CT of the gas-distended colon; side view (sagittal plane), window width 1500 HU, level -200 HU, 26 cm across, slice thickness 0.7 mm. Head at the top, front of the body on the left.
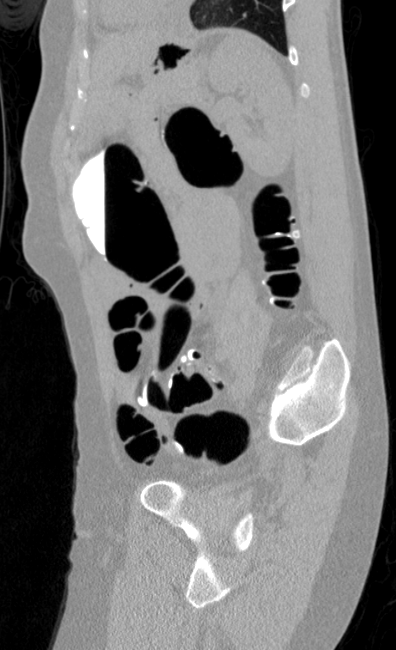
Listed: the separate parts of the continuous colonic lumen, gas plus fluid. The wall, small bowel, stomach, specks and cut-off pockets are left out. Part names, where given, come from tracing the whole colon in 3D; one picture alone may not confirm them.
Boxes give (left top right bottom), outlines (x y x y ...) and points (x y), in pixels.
Position: prone (lying on the front), as the fluid layers on the anterior side.
The plane lies 5 cm left of the midline. Colon lumen: 10 pieces.
1. Loop of colon: outline (115 145 127 148 136 158 142 177 130 180 137 186 134 191 140 193 148 188 156 195 176 244 177 260 149 280 136 279 105 260 77 216 72 195 76 178 90 159); 5.0 cm wide; fluid fills about 30%, tagged bright, near 920 HU, up to 25 mm deep, fluid at (72 151 108 260).
2. Loop of colon: outline (150 382 156 384 159 388 167 408 159 408 156 405 152 404 151 402 149 402 148 405 141 405 138 401 143 396 144 388 150 387); 1.2 cm wide; fluid fills about 30%, tagged (770 HU), up to 9 mm deep, fluid at (138 387 150 405).
3. Loop of colon: outline (177 267 182 269 182 274 168 289 165 291 160 291 156 287 152 286 155 281 162 278 164 275 171 272 173 269); 0.9 cm wide; no fluid.
4. Loop of colon: (166 108 241 186); 3.5 cm wide; filled with gas.
5. Loop of colon: outline (180 373 186 381 189 381 192 376 197 373 207 383 211 390 211 394 209 398 192 402 189 405 184 405 181 408 181 411 174 412 169 408 168 402 174 383 173 378); 1.7 cm wide; gas-filled; some tagged residue lies along the wall.
6. Loop of colon: (171 279 192 299); 1.0 cm wide; filled with gas.
7. Loop of colon: (175 412 247 462); 3.0 cm wide; gas, with bright residue at its wall.
8. Loop of colon: (254 186 289 236); 2.2 cm wide; gas-filled, no fluid.
9. Loop of colon: (260 237 297 271); 1.3 cm wide; gas only.
10. Loop of colon: (268 273 299 296); 1.5 cm wide; gas-filled, no fluid.